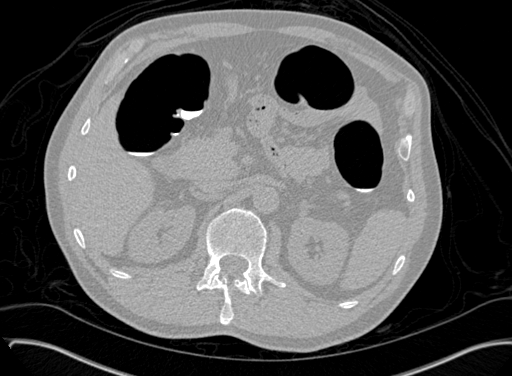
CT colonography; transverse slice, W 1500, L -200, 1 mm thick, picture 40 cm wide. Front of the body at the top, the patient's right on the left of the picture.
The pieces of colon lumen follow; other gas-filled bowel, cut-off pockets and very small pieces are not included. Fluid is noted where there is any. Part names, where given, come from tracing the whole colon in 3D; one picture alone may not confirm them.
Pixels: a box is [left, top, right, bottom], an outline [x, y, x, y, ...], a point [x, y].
The fluid lies against the posterior wall of the bowel, so the patient is supine.
Level: about 13 cm above the iliac crests. The open lumen of the colon shows in 3 places.
Right colic (hepatic) flexure, on the patient's right, at [116, 54, 209, 151]: 4.4 cm wide, under 5% fluid, tagged bright, near 1340 HU, up to 9 mm deep, fluid at [180, 108, 201, 119]. Transverse colon, on the patient's left, at [275, 46, 353, 109]: 4.0 cm wide. Descending colon near the left colic (splenic) flexure, on the patient's left, at [334, 121, 382, 192]: 3.7 cm wide, under 5% fluid, tagged bright, near 620 HU, up to 4 mm deep, fluid at [358, 188, 371, 192].
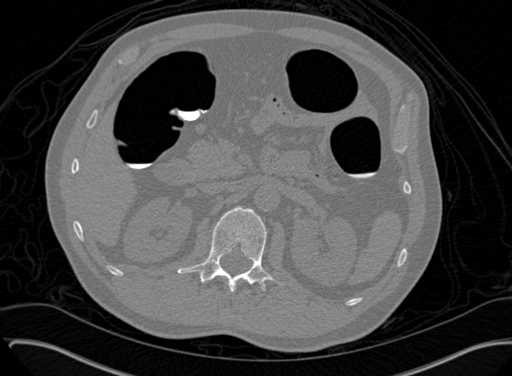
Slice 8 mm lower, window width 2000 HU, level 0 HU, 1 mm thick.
Colon lumen: 3 pieces.
Right colic (hepatic) flexure, on the patient's right, at outline [177, 52, 194, 52, 204, 57, 214, 77, 211, 104, 193, 120, 182, 118, 176, 106, 171, 108, 168, 113, 182, 122, 181, 126, 170, 127, 179, 132, 174, 143, 150, 165, 130, 167, 118, 148, 128, 145, 114, 134, 119, 103, 141, 73, 158, 59]: 4.3 cm wide, 5% of it is fluid, contrast-tagged, about 1350 HU, up to 10 mm deep, fluid at [177, 108, 206, 120] and [125, 162, 150, 168]. Transverse colon, on the patient's left, at [286, 50, 357, 111]: 4.7 cm wide. Descending colon, on the patient's left, at [331, 117, 379, 172]: 3.7 cm wide, gas-filled; some tagged residue lies along the wall.
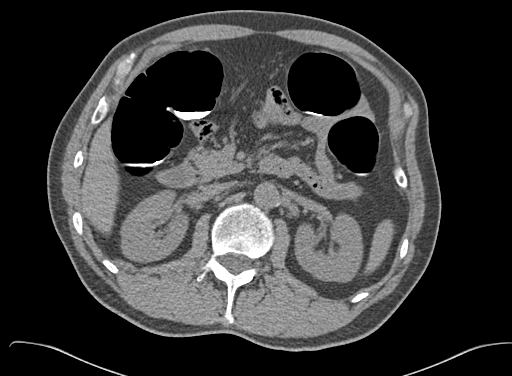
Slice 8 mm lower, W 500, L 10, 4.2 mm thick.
Colon lumen: 3 pieces.
Right colic (hepatic) flexure, on the patient's right, at outline [178, 52, 193, 58, 195, 52, 207, 53, 220, 64, 221, 79, 218, 92, 211, 97, 213, 105, 207, 114, 187, 119, 167, 105, 164, 110, 175, 117, 170, 121, 181, 125, 178, 142, 165, 145, 168, 151, 157, 164, 127, 165, 115, 153, 112, 139, 121, 100, 133, 100, 126, 92, 134, 81, 141, 74, 149, 81, 148, 69]: 4.5 cm wide, a little fluid, contrast-tagged, about 1360 HU, up to 9 mm deep, fluid at [175, 109, 209, 119] and [151, 159, 161, 164]. Transverse colon, on the patient's left, at [289, 54, 353, 114]: 4.3 cm wide. Descending colon, on the patient's left, at [329, 118, 377, 171]: 3.5 cm wide.